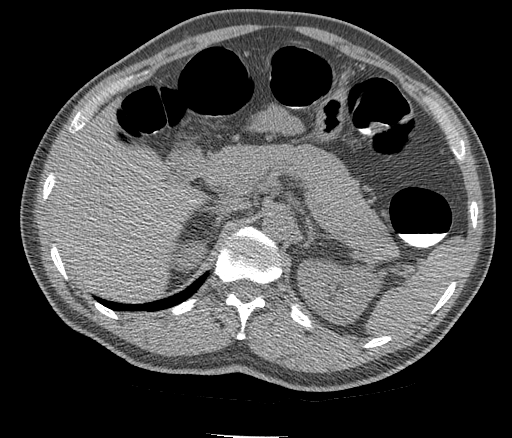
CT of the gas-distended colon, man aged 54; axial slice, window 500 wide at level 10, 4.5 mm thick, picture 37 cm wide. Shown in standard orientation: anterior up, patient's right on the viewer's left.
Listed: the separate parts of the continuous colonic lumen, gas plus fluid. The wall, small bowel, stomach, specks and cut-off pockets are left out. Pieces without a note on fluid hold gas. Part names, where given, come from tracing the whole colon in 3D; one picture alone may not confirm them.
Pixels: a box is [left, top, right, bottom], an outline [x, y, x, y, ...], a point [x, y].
The fluid lies against the back wall of the bowel, so the patient is supine.
The slice lies about 12 cm above the iliac crests. The open lumen of the colon shows in 8 places.
1. Right colic (hepatic) flexure, on the patient's right: [119, 114, 136, 133]; 0.5 cm wide.
2. Right colic (hepatic) flexure, on the patient's right: outline [147, 87, 154, 89, 165, 120, 164, 124, 148, 132, 141, 129, 123, 107, 123, 103, 127, 97]; 2.3 cm wide.
3. Right colic (hepatic) flexure, on the patient's right: [163, 90, 182, 123]; 1.1 cm wide.
4. Transverse colon, near the midline: [180, 50, 245, 114]; 3.6 cm wide.
5. Transverse colon, on the patient's left: [271, 48, 319, 105]; 3.3 cm wide.
6. Transverse colon, on the patient's left: outline [379, 80, 391, 83, 407, 104, 408, 109, 392, 123, 369, 119, 365, 122, 367, 129, 364, 131, 354, 121, 355, 112, 368, 90]; 2.6 cm wide; a trace of fluid.
7. Transverse colon near the splenic flexure, on the patient's left: outline [403, 126, 410, 127, 405, 133, 404, 138, 401, 142, 395, 145, 390, 150, 381, 150, 378, 148, 377, 143, 379, 140, 377, 139, 380, 135, 382, 136, 383, 134, 395, 128]; 1.2 cm wide.
8. Descending colon near the splenic flexure, on the patient's left: [390, 188, 450, 246]; 3.8 cm wide; about 20% fluid, contrast-tagged, about 950 HU, up to 12 mm deep, fluid at [399, 231, 445, 246].
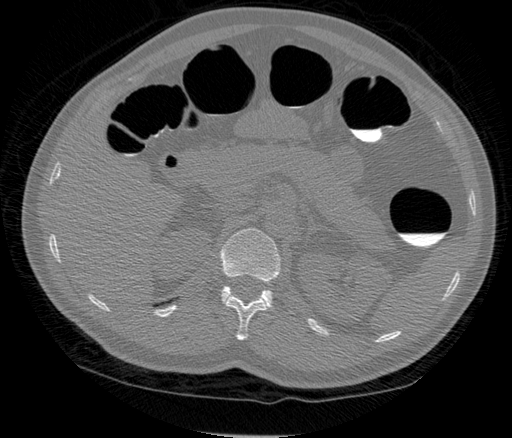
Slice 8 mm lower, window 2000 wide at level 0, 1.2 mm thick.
Colon lumen: 6 pieces.
1. Right colic (hepatic) flexure running into the ascending colon, on the patient's right: outline [110, 125, 113, 125, 144, 146, 138, 151, 126, 152, 115, 149, 110, 144, 108, 139, 108, 128]; 1.3 cm wide; gas, with bright residue at its wall.
2. Right colic (hepatic) flexure, on the patient's right: outline [152, 85, 171, 88, 176, 85, 184, 94, 187, 104, 182, 107, 180, 121, 175, 127, 165, 123, 156, 132, 143, 138, 111, 116, 118, 105, 124, 104, 132, 93]; 3.2 cm wide.
3. Transverse colon, near the midline: [183, 45, 254, 113]; 4.4 cm wide.
4. Transverse colon, on the patient's left: [270, 46, 331, 105]; 4.0 cm wide.
5. Transverse colon, on the patient's left: [341, 76, 409, 141]; 3.1 cm wide; 10% of it is fluid, contrast-tagged, about 1260 HU, up to 11 mm deep, fluid at [351, 127, 382, 141].
6. Descending colon, on the patient's left: [390, 188, 450, 246]; 4.0 cm wide; about 20% fluid, contrast-tagged, about 1000 HU, up to 12 mm deep, fluid at [399, 231, 445, 246].
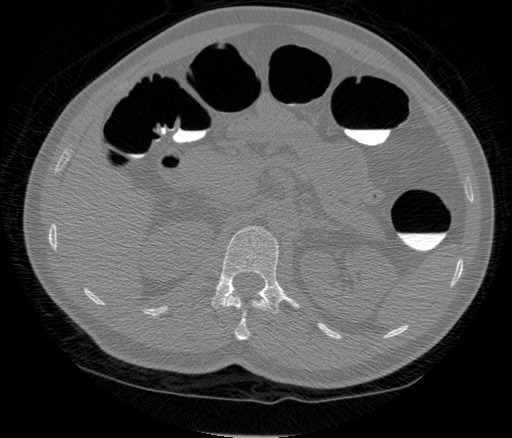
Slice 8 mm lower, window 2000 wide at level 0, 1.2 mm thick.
6 separate pieces of colon lumen.
1. Right colic (hepatic) flexure, on the patient's right: outline [154, 74, 174, 80, 206, 112, 209, 125, 202, 137, 182, 142, 176, 141, 170, 132, 162, 133, 161, 123, 157, 121, 151, 130, 158, 137, 150, 140, 146, 152, 138, 157, 129, 156, 106, 139, 104, 127, 120, 101, 142, 79, 152, 82]; 3.2 cm wide; fluid fills about 10%, tagged (1110 HU), up to 12 mm deep, fluid at [160, 126, 207, 142] and [126, 152, 143, 157].
2. Ascending colon near the right colic (hepatic) flexure, on the patient's right: [110, 151, 127, 164]; 0.7 cm wide.
3. Transverse colon, near the midline: [187, 44, 260, 111]; 3.9 cm wide.
4. Transverse colon, on the patient's left: [269, 45, 331, 102]; 3.9 cm wide.
5. Transverse colon, on the patient's left: [331, 76, 408, 143]; 4.3 cm wide; fluid fills about 15%, contrast-tagged, about 1290 HU, up to 12 mm deep, fluid at [345, 127, 393, 143].
6. Descending colon, on the patient's left: [391, 190, 450, 250]; 3.8 cm wide; fluid fills about 25%, contrast-tagged, about 1010 HU, up to 14 mm deep, fluid at [398, 231, 445, 250].